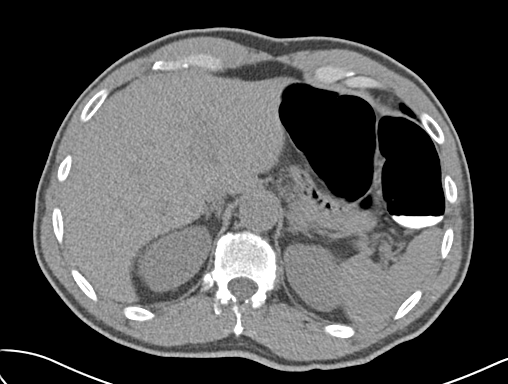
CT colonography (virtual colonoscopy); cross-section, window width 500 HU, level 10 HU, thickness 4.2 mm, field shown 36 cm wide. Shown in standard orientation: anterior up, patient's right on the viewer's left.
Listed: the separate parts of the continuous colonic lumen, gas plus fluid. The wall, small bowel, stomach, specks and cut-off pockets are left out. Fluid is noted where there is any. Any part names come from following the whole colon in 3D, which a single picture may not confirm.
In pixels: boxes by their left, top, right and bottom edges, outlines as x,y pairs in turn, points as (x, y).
Patient supine: fluid settles along the posterior wall.
Level: about 15 cm above the iliac crests. Colon lumen: 2 pieces.
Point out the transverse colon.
On the patient's left, (l=280, t=85, r=373, b=197), 4.9 cm wide.
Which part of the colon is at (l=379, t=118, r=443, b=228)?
Descending colon near the left colic (splenic) flexure, 3.9 cm wide, about 10% fluid, contrast-tagged, about 480 HU, up to 11 mm deep, fluid at (l=394, t=213, r=442, b=228).
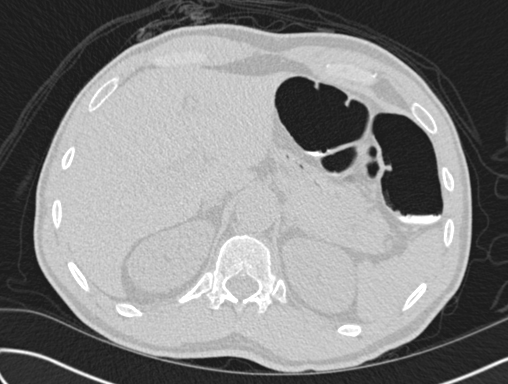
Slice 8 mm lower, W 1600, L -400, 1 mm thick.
Colon lumen: 4 pieces.
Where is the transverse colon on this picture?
On the patient's left, (l=275, t=77, r=367, b=152), 4.2 cm wide, gas, with bright residue at its wall; on the patient's left, outline (348,148,352,148,354,154,351,161,346,167,337,171,334,169,329,170,323,165,322,160,324,157,333,155,337,152), 1.3 cm wide.
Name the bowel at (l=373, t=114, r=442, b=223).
Descending colon near the left colic (splenic) flexure, 3.7 cm wide, fluid fills about 5%, tagged bright, near 450 HU, up to 8 mm deep, fluid at (l=398, t=213, r=440, b=223).
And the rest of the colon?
Descending colon, on the patient's left, (l=368, t=162, r=377, b=175), 0.7 cm wide.
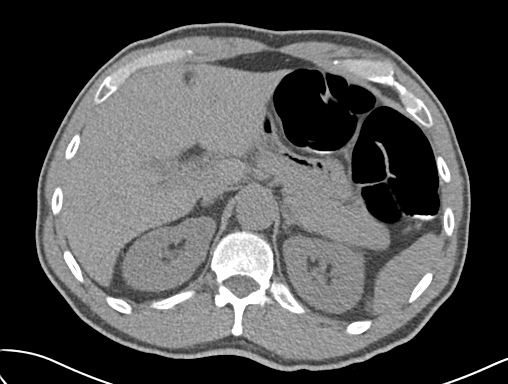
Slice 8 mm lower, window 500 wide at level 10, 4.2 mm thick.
5 separate pieces of colon lumen.
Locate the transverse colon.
On the patient's left, outline (298,71,317,72,324,90,318,88,316,94,322,103,326,107,330,104,339,106,354,120,349,136,333,149,317,148,315,145,320,141,311,137,302,138,303,143,297,144,285,131,276,108,275,93,284,85,288,75), 3.1 cm wide; on the patient's left, (l=327, t=76, r=346, b=100), 1.1 cm wide; on the patient's left, (l=349, t=87, r=372, b=110), 1.4 cm wide.
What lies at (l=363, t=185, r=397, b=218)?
Descending colon, 1.5 cm wide.
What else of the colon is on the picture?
Descending colon near the left colic (splenic) flexure, on the patient's left, outline (379,108,393,110,408,120,429,145,437,178,437,206,432,218,415,217,404,207,390,181,396,181,398,176,391,168,387,148,375,137,371,141,382,156,384,176,365,181,354,179,355,147,367,118), 2.9 cm wide, under 5% fluid, tagged (230 HU), up to 5 mm deep, fluid at (l=414, t=213, r=434, b=219).